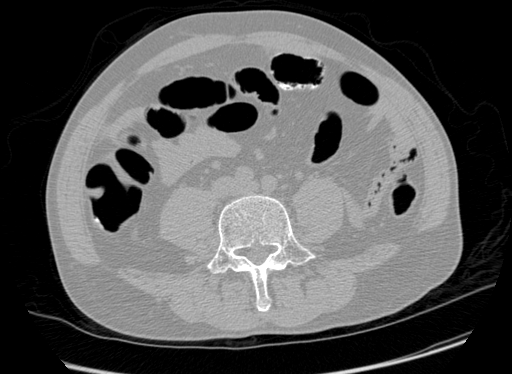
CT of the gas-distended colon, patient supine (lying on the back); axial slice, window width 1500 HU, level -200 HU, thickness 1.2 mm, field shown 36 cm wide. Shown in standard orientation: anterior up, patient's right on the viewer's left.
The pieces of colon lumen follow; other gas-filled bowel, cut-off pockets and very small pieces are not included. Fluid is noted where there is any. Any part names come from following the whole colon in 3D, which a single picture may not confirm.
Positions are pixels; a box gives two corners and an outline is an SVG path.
Level: at the top of the iliac crests. Colon lumen: 5 pieces.
1. Ascending colon near the cecum, on the patient's right: outline M97 165L108 166L127 192L130 187H135L141 192L137 210L120 222L113 231L105 228L93 210L92 199L97 200L104 194V186L90 187L86 184L89 171Z; 2.4 cm wide.
2. Cecum near the ascending colon, on the patient's right: outline M121 149H126L138 154L148 163L152 171L149 170L147 172V181L143 183L137 180L131 176L121 165L116 156L117 151Z; 1.5 cm wide.
3. Transverse colon, on the patient's right: x1=159 y1=77 x2=225 y2=108; 2.1 cm wide.
4. Sigmoid colon, on the patient's left: x1=271 y1=54 x2=321 y2=83; 1.8 cm wide; gas, with bright residue at its wall.
5. Descending colon, on the patient's left: x1=393 y1=185 x2=414 y2=213; 1.3 cm wide.
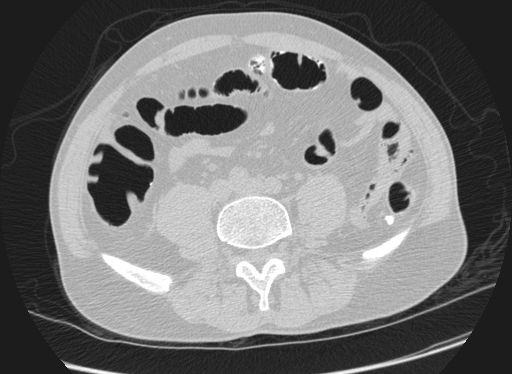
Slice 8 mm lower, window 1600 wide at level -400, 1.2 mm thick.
The open lumen of the colon shows in 4 places.
1. Cecum near the ascending colon, on the patient's right: outline M99 145H108L134 164L152 170V179L142 199L131 190L125 192L130 212L118 225L100 214L88 189V184H95L99 179L97 174L89 172L92 164H99L103 159L102 150L94 153Z; 2.6 cm wide.
2. Cecum, on the patient's right: outline M124 126H132L149 138L153 152V157L151 159H145L137 155L132 150L117 141L115 133L118 129Z; 1.5 cm wide.
3. Sigmoid colon, on the patient's left: x1=273 y1=53 x2=325 y2=88; 1.8 cm wide; gas-filled; some tagged residue lies along the wall.
4. Junction of the sigmoid and descending colon, on the patient's left: x1=390 y1=183 x2=407 y2=211; 0.9 cm wide.
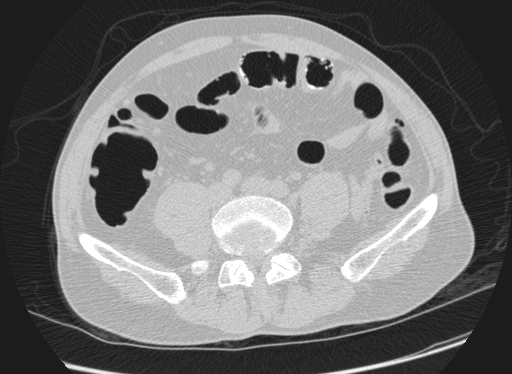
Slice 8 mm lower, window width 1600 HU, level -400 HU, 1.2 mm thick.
The open lumen of the colon shows in 7 places.
1. Cecum near the ascending colon, on the patient's right: x1=90 y1=133 x2=156 y2=225; 3.3 cm wide.
2. Cecum, on the patient's right: x1=118 y1=109 x2=130 y2=118; 0.7 cm wide.
3. Sigmoid colon, near the midline: x1=242 y1=52 x2=297 y2=87; 2.0 cm wide.
4. Sigmoid colon, on the patient's left: x1=306 y1=58 x2=331 y2=85; 1.4 cm wide; gas-filled; some tagged residue lies along the wall.
5. Junction of the sigmoid and descending colon, on the patient's left: x1=383 y1=172 x2=399 y2=185; 0.8 cm wide.
6. Junction of the sigmoid and descending colon, on the patient's left: x1=385 y1=189 x2=409 y2=207; 1.0 cm wide.
7. Junction of the sigmoid and descending colon, on the patient's left: x1=389 y1=131 x2=408 y2=164; 1.4 cm wide.